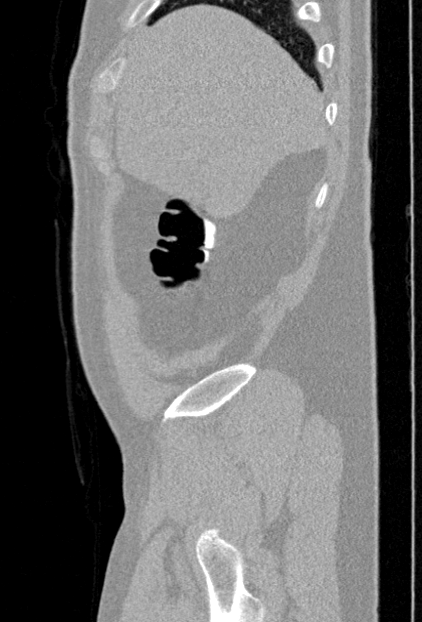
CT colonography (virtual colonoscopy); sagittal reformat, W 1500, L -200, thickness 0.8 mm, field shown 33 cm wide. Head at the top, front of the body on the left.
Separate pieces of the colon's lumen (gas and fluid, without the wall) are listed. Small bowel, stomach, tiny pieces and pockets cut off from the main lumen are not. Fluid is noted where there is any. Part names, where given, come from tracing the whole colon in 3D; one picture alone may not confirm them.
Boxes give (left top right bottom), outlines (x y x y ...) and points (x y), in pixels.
The fluid lies against the back wall of the bowel, so the patient is supine (lying on the back).
The plane lies 12 cm right of the midline. The open lumen of the colon shows in one place.
1. Ascending colon: outline (173 200 183 202 196 216 212 222 215 225 215 240 213 245 207 247 207 260 194 263 198 269 196 277 167 286 164 282 173 282 174 278 157 275 150 254 155 249 169 251 158 245 160 240 175 242 178 239 175 235 162 235 159 230 161 214 176 215 182 211 166 207); 2.7 cm wide; 10% of it is fluid, tagged (720 HU), up to 13 mm deep, fluid at (200 218 215 261).